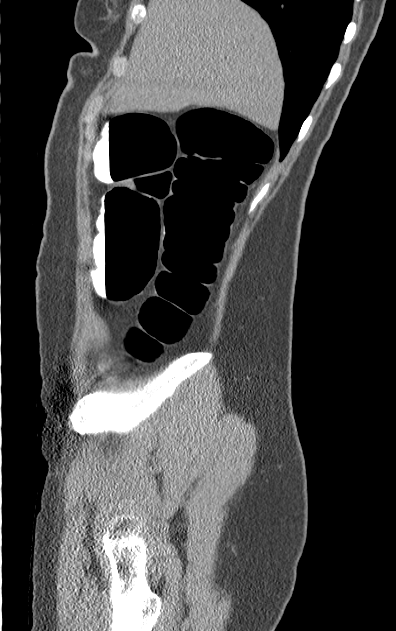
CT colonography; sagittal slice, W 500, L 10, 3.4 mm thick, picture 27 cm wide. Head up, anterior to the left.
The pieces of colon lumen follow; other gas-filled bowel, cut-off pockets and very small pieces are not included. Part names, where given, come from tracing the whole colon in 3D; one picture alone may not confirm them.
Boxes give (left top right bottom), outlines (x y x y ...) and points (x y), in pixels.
The fluid lies against the front wall of the bowel, so the patient is prone (face down).
The plane lies 9 cm right of the midline. The open lumen of the colon shows in 6 places.
Transverse colon at (93 114 175 180): 4.1 cm wide, about 20% fluid, contrast-tagged, about 1040 HU, up to 14 mm deep, fluid at (93 125 113 180). Transverse colon at (93 188 158 299): 4.2 cm wide, fluid fills about 15%, tagged (960 HU), up to 10 mm deep, fluid at (93 208 107 295). Ascending colon at (128 330 159 358): 1.5 cm wide, gas only. Transverse colon at outline (166 173 169 173 170 179 167 185 166 193 160 197 149 193 146 190 141 189 136 182 136 180 141 180 142 178 158 176): 1.3 cm wide, gas only. Ascending colon at (140 299 189 341): 2.4 cm wide, gas-filled, no fluid. Right colic (hepatic) flexure running into the ascending colon at outline (206 108 248 122 270 140 272 148 268 160 252 162 261 168 254 179 237 180 245 187 244 195 230 206 233 216 222 240 220 257 207 262 214 268 213 279 186 278 206 292 199 309 190 313 160 294 156 282 164 272 181 275 163 261 167 252 165 204 176 194 174 182 180 180 175 174 177 161 190 161 190 157 201 162 226 159 220 154 201 154 195 147 187 152 181 144 180 119): 4.3 cm wide, gas only.